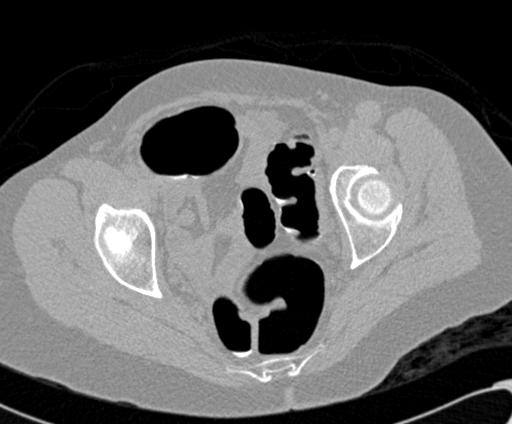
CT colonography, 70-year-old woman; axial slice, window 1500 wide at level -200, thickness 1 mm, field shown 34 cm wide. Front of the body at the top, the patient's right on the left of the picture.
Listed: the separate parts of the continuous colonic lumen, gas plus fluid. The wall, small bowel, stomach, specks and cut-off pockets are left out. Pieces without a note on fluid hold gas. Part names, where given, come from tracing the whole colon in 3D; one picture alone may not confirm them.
Positions are pixels; a box gives two corners and an outline is an SVG path.
The fluid lies against the back wall of the bowel, so the patient is supine (face up).
Height: about 12 cm below the iliac crests. Colon lumen: 5 pieces.
Cecum, on the patient's right, at x1=141 y1=107 x2=237 y2=179: 4.3 cm wide, fluid fills about 5%, tagged bright, near 230 HU, up to 5 mm deep, fluid at x1=165 y1=173 x2=203 y2=179. Rectosigmoid region at outline M219 298L229 300L235 306L237 316L249 325V349L251 352L246 356L241 357L233 354L232 350L224 344L219 335L213 313V306Z: 1.9 cm wide, 10% of it is fluid, tagged bright, near 610 HU, up to 6 mm deep, fluid at x1=232 y1=349 x2=251 y2=357. Sigmoid colon, near the midline, at x1=242 y1=188 x2=274 y2=247: 2.0 cm wide. Rectum near the sigmoid colon, near the midline, at x1=246 y1=255 x2=323 y2=353: 3.0 cm wide. Sigmoid colon, near the midline, at outline M297 143L308 145L313 150L309 164L296 165L290 169L292 176L306 174L313 182L317 234L304 238L299 237L301 232L298 229L284 225L281 221L282 208L295 205L298 199L294 195L276 196L266 174L269 154L276 145L284 144L292 150Z: 1.9 cm wide, gas, with bright residue at its wall.
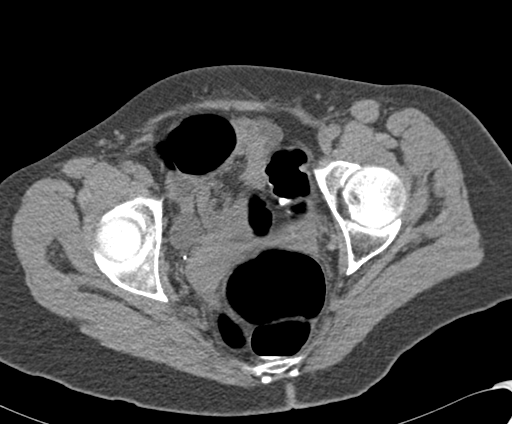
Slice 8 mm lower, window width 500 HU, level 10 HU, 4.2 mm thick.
Colon lumen: 6 pieces.
Cecum, on the patient's right, at x1=165 y1=117 x2=234 y2=172: 3.5 cm wide. Rectosigmoid region at x1=222 y1=321 x2=239 y2=344: 0.9 cm wide. Rectum, near the midline, at x1=229 y1=253 x2=323 y2=320: 4.0 cm wide. Sigmoid colon, near the midline, at x1=251 y1=204 x2=269 y2=228: 1.2 cm wide. Rectosigmoid region, near the midline, at x1=252 y1=324 x2=308 y2=354: 1.9 cm wide. Sigmoid colon, near the midline, at x1=267 y1=151 x2=306 y2=195: 1.8 cm wide.
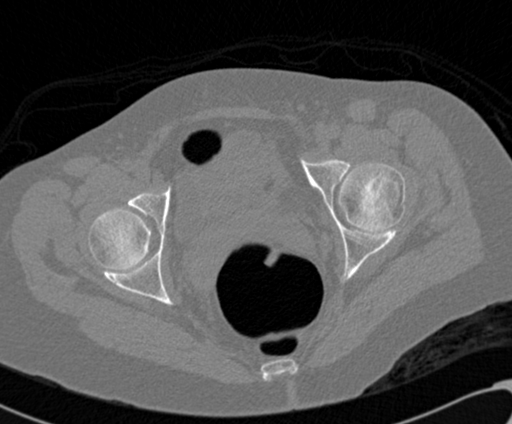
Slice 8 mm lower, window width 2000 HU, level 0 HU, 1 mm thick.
Colon lumen: 3 pieces.
Cecum, on the patient's right, at x1=183 y1=131 x2=220 y2=163: 1.8 cm wide. Rectum, across the midline, at x1=217 y1=246 x2=322 y2=336: 4.5 cm wide. Rectosigmoid region, near the midline, at x1=261 y1=339 x2=296 y2=354: 0.9 cm wide.